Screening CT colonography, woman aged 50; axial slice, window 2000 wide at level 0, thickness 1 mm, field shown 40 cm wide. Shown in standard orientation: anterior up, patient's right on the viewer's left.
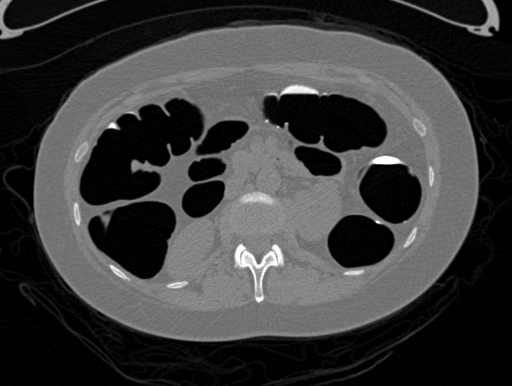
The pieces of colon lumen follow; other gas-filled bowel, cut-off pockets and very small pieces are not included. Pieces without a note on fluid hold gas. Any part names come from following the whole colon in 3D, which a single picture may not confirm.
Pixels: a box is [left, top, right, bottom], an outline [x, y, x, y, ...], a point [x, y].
Patient prone (face down): fluid settles along the anterior wall.
Height: about 11 cm above the top of the iliac crests. Colon lumen: 5 pieces.
Transverse colon, on the patient's right, at outline [173, 99, 184, 100, 198, 110, 202, 129, 196, 139, 189, 137, 189, 147, 180, 154, 174, 154, 167, 142, 169, 157, 162, 165, 147, 159, 130, 161, 132, 174, 139, 170, 158, 174, 157, 186, 134, 198, 100, 204, 85, 200, 80, 191, 81, 177, 104, 131, 120, 130, 117, 120, 126, 114, 140, 121, 139, 111, 148, 105, 158, 106, 170, 117, 166, 104]: 3.7 cm wide, gas, with bright residue at its wall. Ascending colon near the hepatic flexure, on the patient's right, at [89, 202, 175, 278]: 4.7 cm wide. Transverse colon, on the patient's left, at [264, 85, 385, 151]: 4.0 cm wide, about 5% fluid, contrast-tagged, about 860 HU, up to 10 mm deep, fluid at [277, 85, 324, 97]. Descending colon, on the patient's left, at [328, 215, 393, 266]: 3.9 cm wide. Transverse colon, on the patient's left, at [360, 156, 420, 222]: 4.0 cm wide, fluid fills about 10%, contrast-tagged, about 2540 HU, up to 7 mm deep, fluid at [372, 156, 400, 164].
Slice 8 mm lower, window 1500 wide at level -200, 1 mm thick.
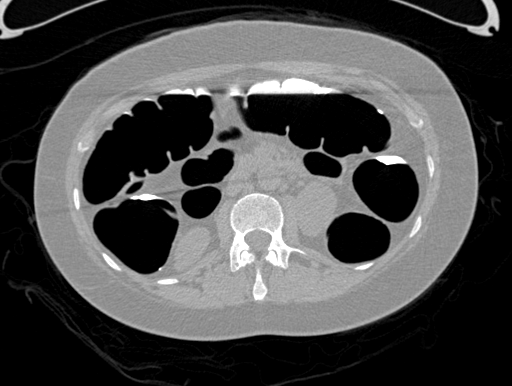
The open lumen of the colon shows in 6 places.
Transverse colon, on the patient's right, at outline [196, 88, 211, 94, 208, 117, 212, 131, 205, 144, 196, 150, 190, 144, 188, 154, 176, 160, 166, 150, 168, 163, 160, 171, 144, 168, 144, 175, 137, 175, 130, 170, 129, 179, 112, 197, 90, 202, 83, 190, 85, 168, 103, 134, 114, 128, 114, 122, 122, 115, 132, 117, 133, 107, 143, 101, 153, 102, 162, 110, 158, 99, 166, 91]: 4.2 cm wide, a little fluid, tagged (600 HU), up to 8 mm deep, fluid at [164, 88, 211, 97]. Ascending colon, on the patient's right, at [94, 200, 177, 273]: 5.0 cm wide, gas, with bright residue at its wall. Transverse colon near the hepatic flexure, on the patient's right, at [127, 182, 141, 192]: 0.5 cm wide. Transverse colon, on the patient's left, at outline [289, 78, 307, 80, 371, 105, 389, 125, 389, 137, 383, 148, 371, 151, 364, 144, 359, 152, 337, 156, 323, 148, 323, 136, 318, 146, 301, 147, 290, 139, 288, 124, 284, 134, 252, 129, 240, 107, 248, 108, 248, 96, 227, 94, 230, 84, 246, 92, 255, 83, 283, 82]: 4.2 cm wide, fluid fills about 15%, contrast-tagged, about 710 HU, up to 15 mm deep, fluid at [227, 78, 335, 96]. Descending colon, on the patient's left, at [327, 213, 389, 262]: 3.8 cm wide. Transverse colon, on the patient's left, at [353, 156, 417, 221]: 4.5 cm wide, fluid fills about 5%, tagged (2730 HU), up to 8 mm deep, fluid at [377, 156, 404, 165].
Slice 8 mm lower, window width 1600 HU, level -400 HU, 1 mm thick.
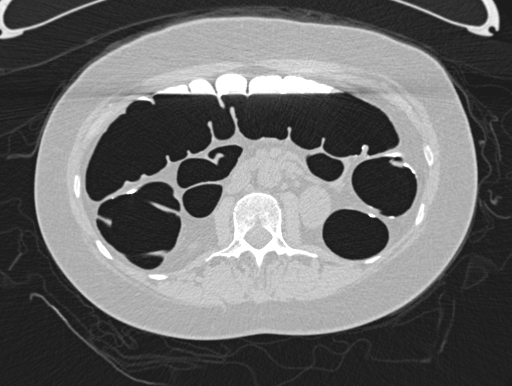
The open lumen of the colon shows in 4 places.
Transverse colon, across the midline, at outline [224, 74, 248, 80, 299, 75, 328, 85, 381, 111, 398, 141, 372, 154, 363, 143, 358, 154, 338, 156, 324, 148, 324, 136, 313, 148, 297, 144, 289, 125, 284, 138, 250, 138, 231, 105, 229, 137, 218, 138, 208, 120, 210, 141, 203, 149, 187, 149, 176, 160, 166, 154, 156, 172, 126, 179, 98, 200, 90, 197, 86, 174, 94, 151, 133, 102, 154, 105, 157, 91, 195, 79, 213, 84, 218, 78, 215, 98, 224, 109]: 4.8 cm wide, 15% of it is fluid, contrast-tagged, about 710 HU, up to 19 mm deep, fluid at [221, 74, 337, 97] and [157, 78, 218, 97]. Ascending colon, on the patient's right, at outline [153, 182, 171, 188, 179, 209, 148, 202, 163, 212, 174, 214, 180, 225, 170, 249, 142, 254, 162, 258, 156, 266, 145, 268, 108, 242, 97, 220, 110, 227, 112, 220, 98, 213, 100, 206, 119, 196, 131, 195]: 4.0 cm wide, gas-filled; some tagged residue lies along the wall. Descending colon, on the patient's left, at [323, 210, 387, 258]: 3.7 cm wide. Transverse colon, on the patient's left, at [352, 153, 416, 215]: 3.6 cm wide, a little fluid, tagged bright, near 710 HU, up to 4 mm deep, fluid at [386, 153, 397, 157].